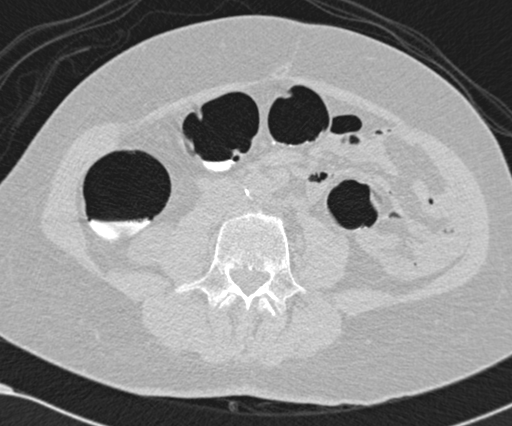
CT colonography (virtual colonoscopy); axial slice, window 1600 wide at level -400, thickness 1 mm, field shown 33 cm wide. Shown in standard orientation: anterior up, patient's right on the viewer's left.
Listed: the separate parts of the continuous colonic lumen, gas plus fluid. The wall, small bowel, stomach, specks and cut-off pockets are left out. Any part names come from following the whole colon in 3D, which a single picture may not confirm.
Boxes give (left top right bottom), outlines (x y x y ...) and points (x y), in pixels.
Patient supine (face up): fluid settles along the back wall.
Level: about 2 cm above the iliac crests. Colon lumen: 4 pieces.
| Part | Side | Place | Width | Content |
| --- | --- | --- | --- | --- |
| ascending colon near the hepatic flexure | on the patient's right | (84 151 169 240) | 4.9 cm | 15% of it is fluid, tagged bright, near 380 HU, up to 15 mm deep, fluid at (89 217 150 240) |
| transverse colon | near the midline | (183 93 258 170) | 3.4 cm | 5% of it is fluid, tagged bright, near 670 HU, up to 8 mm deep, fluid at (202 158 234 170) |
| transverse colon | on the patient's left | (268 86 328 143) | 2.9 cm | no fluid |
| descending colon | on the patient's left | (328 180 376 228) | 2.5 cm | no fluid |
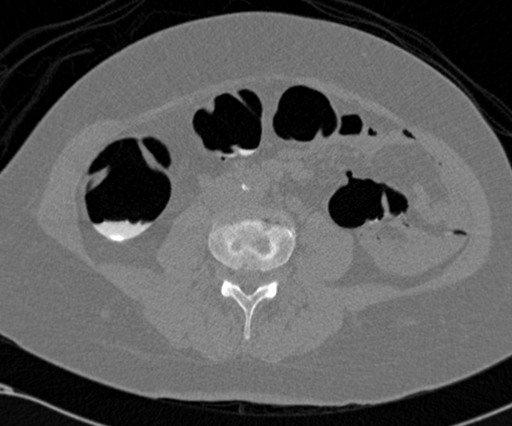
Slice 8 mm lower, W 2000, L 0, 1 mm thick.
5 separate pieces of colon lumen.
| Part | Side | Place | Width | Content |
| --- | --- | --- | --- | --- |
| ascending colon | on the patient's right | (86 139 170 241) | 4.1 cm | about 15% fluid, tagged bright, near 590 HU, up to 15 mm deep, fluid at (94 218 150 241) |
| upper cecum or lowest ascending colon | on the patient's right | outline (147 138 152 138 164 146 169 158 169 163 167 166 164 166 159 162 145 145 143 140) | 0.9 cm | no fluid |
| transverse colon | near the midline | (193 90 261 156) | 3.2 cm | fluid fills about 5%, tagged bright, near 400 HU, fluid at (225 144 255 156) |
| transverse colon | on the patient's left | (273 86 335 140) | 3.0 cm | filled with gas |
| descending colon near the sigmoid colon | on the patient's left | outline (347 172 350 172 350 176 354 179 368 179 386 186 401 195 407 206 397 213 392 212 387 194 383 190 380 196 382 209 380 218 377 215 373 218 367 217 356 226 340 225 331 216 329 203 335 193 349 183) | 2.5 cm | filled with gas |
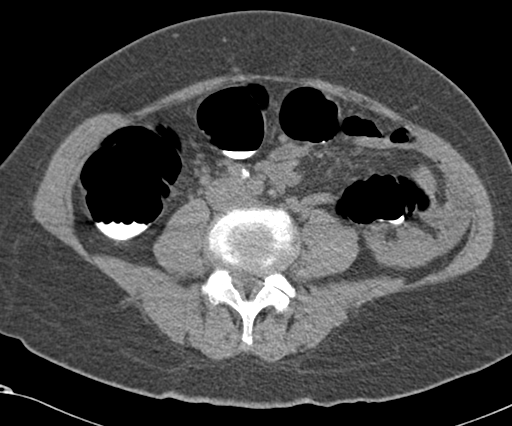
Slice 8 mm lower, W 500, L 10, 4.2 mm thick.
5 separate pieces of colon lumen.
| Part | Side | Place | Width | Content |
| --- | --- | --- | --- | --- |
| ascending colon near the cecum | on the patient's right | (82 128 179 239) | 4.4 cm | fluid fills about 10%, contrast-tagged, about 560 HU, up to 14 mm deep, fluid at (95 218 148 239) |
| transverse colon | near the midline | (198 88 262 157) | 3.3 cm | fluid fills about 5%, tagged bright, near 690 HU, up to 6 mm deep, fluid at (222 148 255 157) |
| transverse colon | near the midline | (250 86 266 105) | 0.6 cm | no fluid |
| transverse colon | on the patient's left | (281 88 335 140) | 2.9 cm | gas only |
| descending colon near the sigmoid colon | on the patient's left | (343 176 416 224) | 2.5 cm | fluid fills about 5%, contrast-tagged, about 340 HU, up to 7 mm deep, fluid at (379 214 403 224) |